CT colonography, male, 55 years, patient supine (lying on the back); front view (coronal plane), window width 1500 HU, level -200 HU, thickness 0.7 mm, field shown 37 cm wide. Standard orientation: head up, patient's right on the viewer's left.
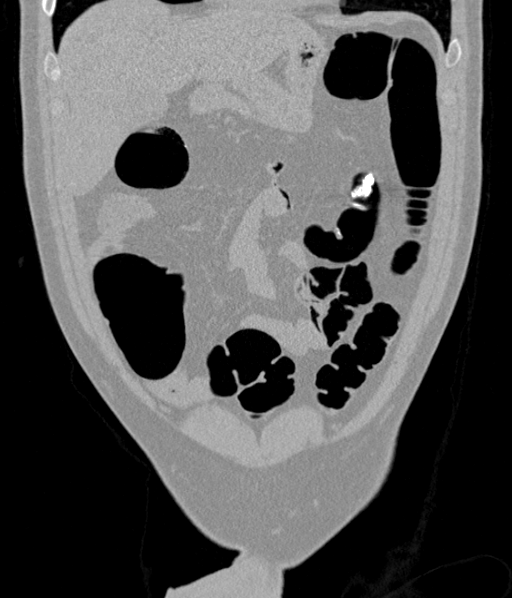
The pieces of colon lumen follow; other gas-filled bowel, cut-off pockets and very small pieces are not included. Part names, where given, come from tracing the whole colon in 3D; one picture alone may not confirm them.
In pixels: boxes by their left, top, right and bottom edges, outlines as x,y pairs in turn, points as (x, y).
The open lumen of the colon shows in 11 places.
1. Cecum, on the patient's right: (l=94, t=254, r=184, b=379); 5.4 cm wide; no fluid.
2. Transverse colon near the hepatic flexure, on the patient's right: (l=115, t=127, r=187, b=187); 3.9 cm wide; no fluid.
3. Sigmoid colon, across the midline: (l=208, t=330, r=294, b=412); 3.1 cm wide; no fluid.
4. Transverse colon, on the patient's left: outline (359,174,373,176,379,195,371,238,363,250,347,261,333,261,318,256,304,242,308,228,316,226,342,239,338,226,341,215,347,209,371,207,354,204,352,192,355,178); 2.4 cm wide; 15% of it is fluid, tagged bright, near 810 HU, fluid at (l=352, t=175, r=375, b=206).
5. Sigmoid colon, on the patient's left: outline (378,303,388,304,398,315,397,328,391,335,380,336,385,345,379,361,372,363,368,369,361,364,356,365,364,373,364,379,355,388,343,386,348,397,341,407,328,407,318,398,319,393,327,394,328,391,316,384,317,374,324,365,336,371,340,368,332,361,332,355,341,345,348,345,351,350,358,348,354,337,365,316,372,313); 2.0 cm wide; gas-filled, no fluid.
6. Splenic flexure, on the patient's left: (l=324, t=32, r=391, b=99); 4.2 cm wide; gas only.
7. Descending colon running into the splenic flexure, on the patient's left: (l=388, t=39, r=440, b=186); 3.5 cm wide; gas-filled, no fluid.
8. Descending colon, on the patient's left: (l=392, t=242, r=418, b=273); 1.4 cm wide; gas-filled, no fluid.
9. Descending colon, on the patient's left: (l=408, t=209, r=425, b=224); 0.8 cm wide; gas-filled, no fluid.
10. Descending colon, on the patient's left: (l=409, t=190, r=429, b=197); 0.5 cm wide; filled with gas.
11. Descending colon, on the patient's left: (l=409, t=200, r=425, b=207); 0.5 cm wide; filled with gas.